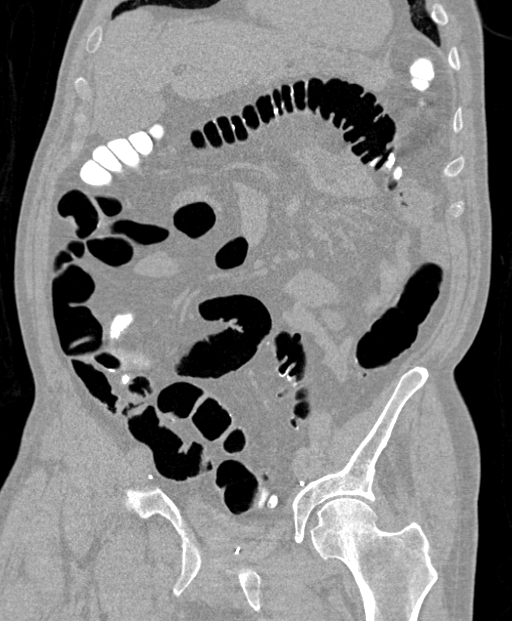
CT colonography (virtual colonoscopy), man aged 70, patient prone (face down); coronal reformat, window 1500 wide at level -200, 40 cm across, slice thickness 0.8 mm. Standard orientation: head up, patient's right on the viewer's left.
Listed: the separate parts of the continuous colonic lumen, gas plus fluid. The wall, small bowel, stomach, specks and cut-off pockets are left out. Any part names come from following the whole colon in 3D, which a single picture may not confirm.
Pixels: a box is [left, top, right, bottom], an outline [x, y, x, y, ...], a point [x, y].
Colon lumen: 20 pieces.
Transverse colon, on the patient's right, at outline [72, 191, 78, 191, 83, 194, 96, 212, 97, 221, 95, 228, 82, 238, 77, 234, 80, 226, 75, 217, 72, 214, 64, 216, 58, 209, 60, 200]: 1.9 cm wide, gas only. Transverse colon running into the hepatic flexure, on the patient's right, at outline [156, 125, 162, 128, 162, 135, 150, 137, 151, 151, 139, 157, 140, 161, 134, 169, 127, 167, 121, 171, 112, 171, 111, 180, 101, 184, 89, 183, 81, 178, 82, 167, 93, 159, 96, 148, 108, 147, 110, 141, 124, 140, 131, 134, 143, 132, 148, 135, 150, 129]: 2.3 cm wide, filled with fluid, contrast-tagged, about 880 HU. Transverse colon, on the patient's right, at [96, 198, 120, 215]: 1.2 cm wide, filled with gas. Sigmoid colon, on the patient's right, at [158, 382, 201, 417]: 2.3 cm wide, gas only. Transverse colon, on the patient's right, at [191, 131, 204, 147]: 0.9 cm wide, gas-filled, no fluid. Sigmoid colon, on the patient's right, at outline [207, 399, 215, 401, 230, 418, 230, 422, 218, 437, 212, 440, 209, 440, 203, 435, 192, 418, 198, 408]: 2.4 cm wide, filled with gas. Transverse colon, on the patient's right, at outline [209, 122, 213, 123, 221, 139, 221, 142, 218, 146, 214, 146, 211, 143, 211, 141, 204, 131, 205, 125]: 0.9 cm wide, no fluid. Sigmoid colon, near the midline, at [216, 460, 256, 512]: 2.2 cm wide, filled with gas. Transverse colon, on the patient's right, at [217, 117, 233, 141]: 0.8 cm wide, no fluid. Sigmoid colon, near the midline, at [224, 430, 244, 452]: 1.3 cm wide, gas only. Transverse colon, on the patient's right, at [232, 116, 246, 138]: 0.8 cm wide, gas only. Transverse colon, near the midline, at [243, 106, 258, 127]: 0.9 cm wide, no fluid. Transverse colon, near the midline, at outline [267, 95, 269, 96, 273, 116, 271, 116, 266, 122, 262, 120, 256, 102, 261, 96, 264, 97]: 1.1 cm wide, gas, with bright residue at its wall. Transverse colon, near the midline, at outline [284, 85, 289, 87, 289, 100, 291, 105, 291, 111, 287, 110, 285, 106, 285, 100, 282, 98, 281, 95, 279, 101, 281, 111, 280, 114, 273, 93, 276, 90, 281, 95, 282, 86]: 0.6 cm wide, gas only. Sigmoid colon, on the patient's left, at [276, 333, 303, 377]: 1.4 cm wide, gas-filled; some tagged residue lies along the wall. Transverse colon, near the midline, at [293, 82, 304, 109]: 0.8 cm wide, gas only. Sigmoid colon, on the patient's left, at [295, 403, 307, 417]: 0.8 cm wide, gas-filled, no fluid. Transverse colon, on the patient's left, at outline [312, 79, 321, 81, 323, 85, 337, 79, 360, 86, 361, 98, 367, 93, 374, 96, 373, 106, 378, 105, 382, 110, 372, 122, 387, 115, 394, 126, 392, 137, 384, 148, 391, 150, 388, 153, 395, 158, 391, 166, 382, 164, 376, 168, 368, 161, 364, 163, 361, 159, 369, 150, 358, 155, 352, 148, 366, 136, 360, 135, 354, 141, 346, 140, 344, 134, 354, 125, 343, 128, 347, 120, 342, 117, 338, 127, 333, 122, 333, 111, 326, 119, 319, 105, 314, 110, 309, 107, 308, 88]: 2.5 cm wide, under 5% fluid, tagged bright, near 1120 HU, fluid at [382, 155, 395, 165]. Sigmoid colon, on the patient's left, at outline [428, 264, 440, 268, 438, 292, 425, 317, 416, 326, 414, 339, 384, 364, 362, 366, 357, 357, 359, 341, 390, 308, 398, 306, 410, 278]: 3.0 cm wide, filled with gas. Transverse colon near the splenic flexure, on the patient's left, at [410, 58, 433, 89]: 1.7 cm wide, fluid-filled, almost no gas, tagged bright, near 1040 HU.